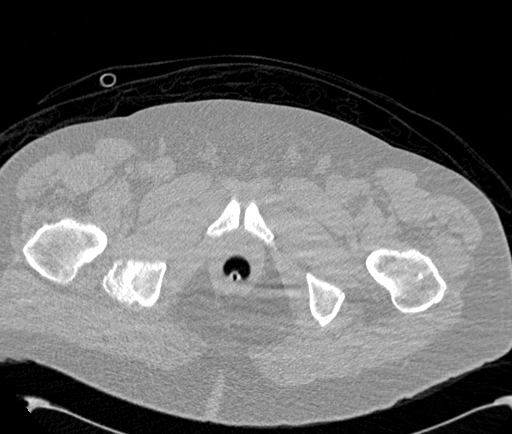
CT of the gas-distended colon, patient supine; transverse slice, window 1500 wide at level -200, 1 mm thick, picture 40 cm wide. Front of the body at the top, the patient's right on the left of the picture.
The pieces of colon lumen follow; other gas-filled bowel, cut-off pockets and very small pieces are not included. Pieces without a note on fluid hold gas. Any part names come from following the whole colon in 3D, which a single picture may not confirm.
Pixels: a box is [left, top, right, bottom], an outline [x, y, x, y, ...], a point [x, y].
The slice lies about 20 cm below the iliac crests. Colon lumen: one piece.
1. Rectum: outline [234, 258, 241, 259, 247, 263, 247, 275, 243, 277, 239, 270, 235, 268, 232, 268, 228, 273, 225, 272, 225, 264, 229, 260]; 0.9 cm wide.